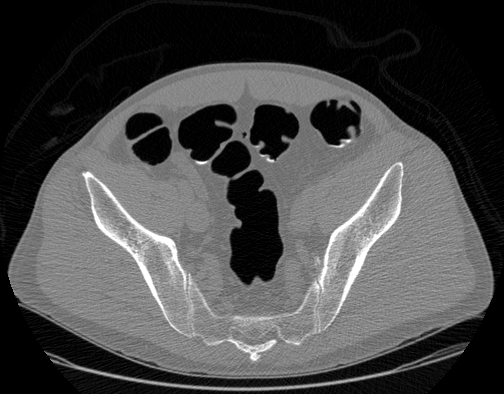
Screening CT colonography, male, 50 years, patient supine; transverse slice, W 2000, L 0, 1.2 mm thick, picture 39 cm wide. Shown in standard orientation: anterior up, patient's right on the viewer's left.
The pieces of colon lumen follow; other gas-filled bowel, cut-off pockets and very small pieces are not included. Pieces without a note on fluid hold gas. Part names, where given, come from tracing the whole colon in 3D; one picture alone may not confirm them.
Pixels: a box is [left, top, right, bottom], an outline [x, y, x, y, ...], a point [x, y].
Level: about 10 cm below the iliac crests. Colon lumen: 7 pieces.
1. Colon, on the patient's right: outline [140, 113, 154, 114, 160, 119, 161, 123, 149, 128, 133, 138, 129, 138, 126, 133, 126, 125, 131, 117]; 1.5 cm wide.
2. Colon, on the patient's right: [133, 127, 170, 164]; 2.2 cm wide.
3. Colon, on the patient's right: outline [217, 105, 227, 105, 233, 109, 235, 114, 233, 122, 215, 118, 213, 121, 217, 127, 230, 129, 231, 134, 219, 143, 207, 159, 193, 158, 191, 156, 193, 149, 184, 147, 179, 140, 180, 124, 196, 112]; 2.8 cm wide; gas-filled; some tagged residue lies along the wall.
4. Colon, near the midline: [212, 141, 249, 176]; 2.2 cm wide.
5. Colon, near the midline: [228, 170, 282, 283]; 3.8 cm wide.
6. Colon, near the midline: outline [263, 105, 280, 107, 285, 113, 291, 113, 298, 125, 297, 132, 293, 137, 285, 134, 280, 135, 280, 140, 287, 146, 275, 157, 273, 162, 269, 162, 261, 156, 260, 151, 265, 147, 265, 142, 260, 139, 254, 144, 250, 139, 255, 111]; 2.5 cm wide; fluid fills about 5%, contrast-tagged, about 420 HU, up to 7 mm deep, fluid at [261, 154, 274, 162].
7. Colon, on the patient's left: outline [331, 100, 336, 101, 335, 108, 337, 110, 345, 106, 359, 117, 357, 128, 355, 125, 350, 124, 345, 129, 348, 138, 352, 141, 339, 148, 332, 147, 321, 131, 311, 122, 311, 114, 314, 108, 321, 102, 325, 102, 325, 106, 328, 107, 331, 104]; 2.2 cm wide; 5% of it is fluid, contrast-tagged, about 400 HU, fluid at [333, 138, 352, 148].
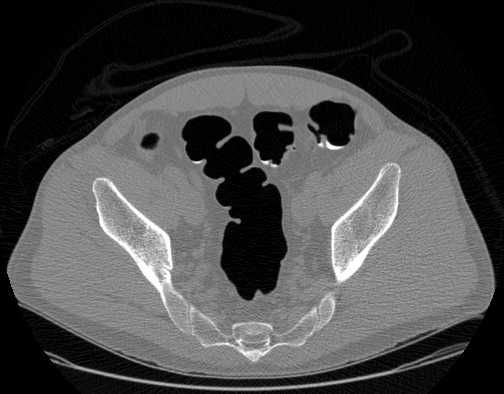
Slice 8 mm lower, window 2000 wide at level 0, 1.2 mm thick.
4 separate pieces of colon lumen.
1. Colon, on the patient's right: [142, 134, 157, 146]; 0.8 cm wide.
2. Colon, near the midline: outline [200, 116, 224, 119, 230, 131, 215, 147, 219, 149, 233, 137, 245, 140, 251, 149, 251, 162, 238, 171, 241, 174, 259, 168, 265, 175, 261, 186, 271, 184, 279, 193, 286, 251, 279, 261, 274, 287, 268, 292, 257, 288, 250, 299, 238, 292, 221, 265, 226, 226, 230, 222, 241, 223, 239, 217, 230, 215, 232, 207, 217, 199, 218, 186, 225, 177, 207, 175, 207, 159, 191, 159, 186, 150, 183, 129, 189, 120]; 4.6 cm wide.
3. Colon, near the midline: [254, 112, 293, 166]; 2.2 cm wide; about 5% fluid, tagged bright, near 610 HU, up to 6 mm deep, fluid at [262, 159, 276, 166].
4. Colon, on the patient's left: [308, 101, 354, 149]; 2.7 cm wide; 10% of it is fluid, tagged bright, near 690 HU, fluid at [318, 137, 343, 149].
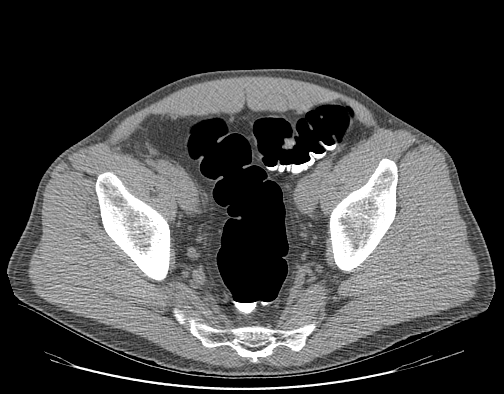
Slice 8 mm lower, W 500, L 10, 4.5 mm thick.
2 separate pieces of colon lumen.
1. Colon, near the midline: outline [214, 120, 225, 127, 215, 143, 233, 134, 241, 136, 250, 152, 249, 162, 242, 164, 241, 169, 260, 168, 265, 173, 260, 181, 278, 186, 284, 209, 287, 249, 280, 256, 286, 265, 284, 278, 270, 303, 249, 311, 236, 306, 217, 258, 225, 225, 243, 217, 230, 214, 231, 204, 220, 204, 214, 197, 217, 183, 225, 176, 207, 176, 201, 170, 205, 155, 190, 153, 195, 128]; 4.8 cm wide; a little fluid, tagged (810 HU), up to 11 mm deep, fluid at [235, 298, 270, 311].
2. Colon, on the patient's left: outline [332, 106, 339, 106, 347, 119, 339, 139, 334, 132, 329, 135, 334, 148, 327, 149, 324, 141, 318, 139, 316, 143, 324, 154, 300, 171, 272, 170, 267, 167, 263, 160, 266, 156, 259, 149, 259, 141, 254, 133, 256, 121, 270, 118, 286, 122, 289, 135, 282, 136, 279, 147, 291, 152, 298, 144, 296, 138, 300, 137, 297, 129, 299, 121, 303, 120, 312, 133, 315, 129, 307, 114, 311, 112, 323, 120, 325, 114, 320, 109]; 2.1 cm wide; about 15% fluid, tagged bright, near 870 HU, fluid at [325, 144, 335, 149] and [267, 151, 324, 172].